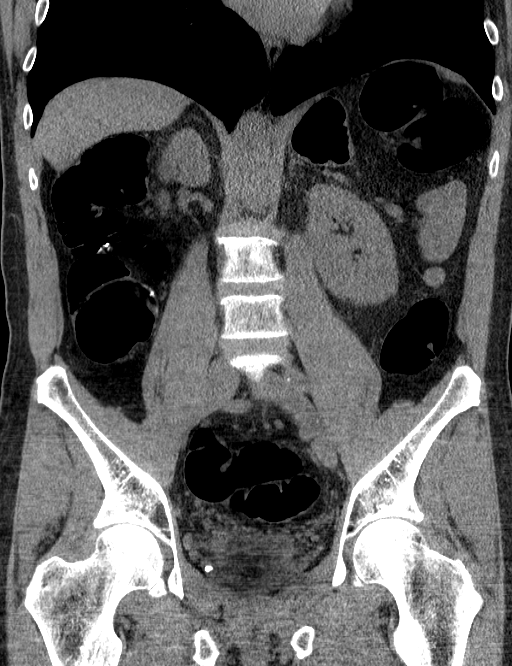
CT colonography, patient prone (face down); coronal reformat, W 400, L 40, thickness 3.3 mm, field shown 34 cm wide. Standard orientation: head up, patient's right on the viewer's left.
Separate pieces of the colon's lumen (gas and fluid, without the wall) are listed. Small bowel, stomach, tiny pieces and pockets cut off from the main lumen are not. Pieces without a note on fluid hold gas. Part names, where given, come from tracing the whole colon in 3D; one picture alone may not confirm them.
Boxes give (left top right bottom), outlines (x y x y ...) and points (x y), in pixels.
10 separate pieces of colon lumen.
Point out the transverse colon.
On the patient's right, (143 244 162 263), 0.8 cm wide.
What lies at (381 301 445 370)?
Descending colon near the sigmoid colon, 2.6 cm wide.
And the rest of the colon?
Right colic (hepatic) flexure running into the ascending colon, on the patient's right, outline (120 136 140 138 145 145 141 159 143 190 139 198 129 201 126 188 120 184 118 192 124 202 121 205 87 202 87 212 94 222 107 213 116 214 118 224 106 232 101 240 104 242 100 241 93 251 85 251 87 241 76 241 73 245 69 232 60 230 59 226 68 222 56 213 69 211 54 206 54 187 73 167 83 164 86 153 99 161 94 148 108 140 121 143), 2.8 cm wide.
Ascending colon, on the patient's right, outline (94 257 108 257 118 261 127 274 108 277 83 290 81 293 70 295 69 276 73 266 79 261), 1.8 cm wide.
Ascending colon, on the patient's right, (77 283 151 360), 3.9 cm wide.
Sigmoid colon near the rectum, near the midline, outline (262 444 269 444 278 452 293 456 297 469 289 474 273 475 258 481 236 481 222 498 215 500 198 495 189 486 186 467 190 455 202 453 211 446 224 449 226 455 218 461 217 472 221 478 225 478 239 464 243 452), 2.2 cm wide.
Sigmoid colon, on the patient's right, (192 432 210 446), 0.6 cm wide.
Sigmoid colon, near the midline, outline (297 478 310 479 317 489 313 498 298 511 282 518 270 519 266 517 266 513 264 516 260 514 252 516 245 510 244 505 253 490 275 487 277 492 282 495 284 493 283 485 288 487), 1.7 cm wide.
Left colic (splenic) flexure, on the patient's left, (361 64 441 129), 3.2 cm wide.
Descending colon, on the patient's left, outline (448 101 457 101 478 114 485 130 482 141 455 162 433 169 410 168 402 162 401 149 409 148 423 155 429 155 432 151 423 142 424 131 421 128 408 129), 3.6 cm wide.